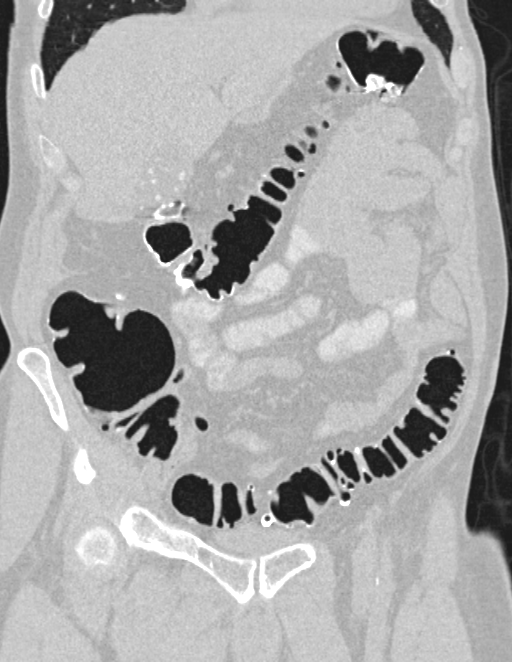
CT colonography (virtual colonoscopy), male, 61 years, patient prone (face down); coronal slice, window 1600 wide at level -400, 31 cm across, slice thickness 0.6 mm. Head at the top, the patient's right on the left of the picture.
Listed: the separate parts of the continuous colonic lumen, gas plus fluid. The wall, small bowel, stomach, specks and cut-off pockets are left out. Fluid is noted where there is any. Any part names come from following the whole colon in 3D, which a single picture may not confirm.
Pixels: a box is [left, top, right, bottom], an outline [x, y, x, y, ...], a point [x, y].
16 separate pieces of colon lumen.
1. Cecum near the ascending colon, on the patient's right: [50, 292, 174, 410]; 4.3 cm wide.
2. Cecum, on the patient's right: outline [165, 396, 173, 396, 178, 403, 173, 417, 167, 418, 168, 425, 171, 428, 173, 426, 176, 433, 174, 443, 166, 458, 154, 455, 157, 450, 155, 445, 151, 446, 143, 455, 140, 453, 138, 442, 145, 436, 150, 424, 143, 423, 130, 436, 127, 436, 126, 433, 146, 409]; 1.5 cm wide.
3. Transverse colon near the hepatic flexure, on the patient's right: outline [169, 223, 180, 223, 186, 226, 191, 243, 182, 252, 168, 261, 170, 265, 161, 265, 163, 261, 161, 260, 160, 254, 154, 250, 146, 236, 151, 226, 168, 225]; 1.9 cm wide; gas, with bright residue at its wall.
4. Sigmoid colon, on the patient's right: [172, 475, 213, 524]; 2.3 cm wide.
5. Transverse colon, near the midline: outline [251, 196, 277, 208, 280, 217, 276, 222, 265, 220, 273, 232, 256, 254, 256, 260, 253, 258, 249, 262, 244, 280, 241, 283, 232, 281, 228, 293, 219, 288, 218, 298, 211, 296, 206, 288, 198, 288, 194, 281, 186, 288, 178, 285, 176, 267, 181, 262, 197, 261, 196, 251, 200, 251, 202, 261, 193, 272, 193, 280, 202, 281, 211, 275, 220, 261, 212, 250, 218, 245, 213, 238, 214, 229, 226, 220, 233, 223, 236, 220, 233, 211, 248, 210]; 2.5 cm wide; fluid fills about 10%, contrast-tagged, about 1030 HU, fluid at [174, 262, 194, 288].
6. Sigmoid colon, on the patient's right: outline [224, 484, 234, 485, 236, 501, 240, 510, 240, 516, 234, 520, 232, 526, 230, 526, 230, 522, 226, 521, 226, 518, 224, 516, 220, 518, 222, 523, 221, 526, 218, 526, 219, 518, 222, 516, 222, 487]; 1.1 cm wide.
7. Transverse colon, on the patient's left: [262, 182, 285, 200]; 0.7 cm wide.
8. Transverse colon, on the patient's left: [271, 168, 293, 187]; 0.8 cm wide.
9. Sigmoid colon, near the midline: outline [306, 467, 324, 480, 331, 494, 324, 501, 316, 501, 303, 491, 302, 496, 311, 513, 311, 521, 307, 522, 300, 517, 291, 521, 281, 521, 275, 516, 271, 507, 272, 504, 279, 504, 279, 485, 289, 482, 292, 475, 301, 472]; 1.6 cm wide; gas-filled; some tagged residue lies along the wall.
10. Transverse colon, on the patient's left: [286, 147, 302, 161]; 0.6 cm wide.
11. Sigmoid colon, on the patient's left: [338, 451, 359, 481]; 0.9 cm wide.
12. Left colic (splenic) flexure running into the transverse colon, on the patient's left: outline [353, 31, 365, 36, 368, 51, 376, 50, 383, 41, 390, 41, 395, 43, 396, 49, 402, 54, 406, 48, 414, 48, 421, 54, 423, 62, 406, 85, 393, 82, 390, 88, 377, 90, 374, 85, 369, 85, 369, 79, 371, 76, 386, 76, 374, 72, 367, 73, 365, 85, 361, 85, 343, 57, 339, 45, 342, 36]; 2.3 cm wide; about 10% fluid, contrast-tagged, about 610 HU, fluid at [369, 76, 393, 90].
13. Sigmoid colon, on the patient's left: outline [365, 447, 378, 449, 390, 462, 394, 470, 393, 473, 382, 473, 380, 476, 376, 476, 368, 465, 368, 462, 364, 456, 363, 449]; 1.2 cm wide.
14. Sigmoid colon, on the patient's left: [383, 437, 405, 468]; 0.6 cm wide.
15. Sigmoid colon, on the patient's left: outline [413, 408, 426, 418, 431, 419, 445, 431, 441, 438, 438, 438, 434, 432, 429, 432, 428, 438, 435, 443, 430, 447, 430, 450, 422, 448, 420, 451, 422, 455, 419, 456, 415, 455, 394, 432, 395, 428, 403, 429, 406, 427, 406, 416, 410, 412, 410, 409]; 1.5 cm wide.
16. Sigmoid colon, on the patient's left: outline [439, 357, 454, 358, 462, 370, 460, 373, 462, 384, 457, 384, 456, 387, 459, 390, 454, 390, 453, 395, 448, 398, 455, 404, 455, 407, 441, 407, 439, 409, 441, 415, 445, 416, 447, 420, 438, 415, 429, 403, 422, 402, 417, 395, 421, 385, 430, 384, 425, 377, 428, 374, 427, 365, 433, 358]; 2.0 cm wide.